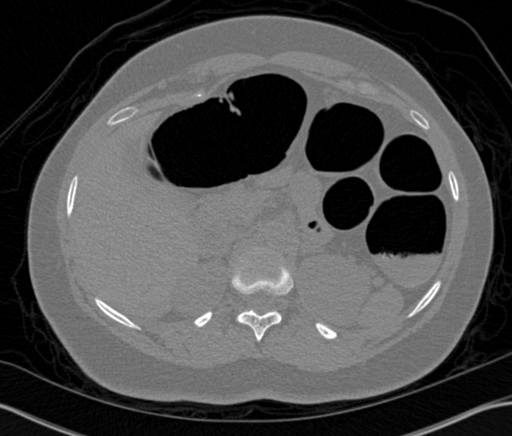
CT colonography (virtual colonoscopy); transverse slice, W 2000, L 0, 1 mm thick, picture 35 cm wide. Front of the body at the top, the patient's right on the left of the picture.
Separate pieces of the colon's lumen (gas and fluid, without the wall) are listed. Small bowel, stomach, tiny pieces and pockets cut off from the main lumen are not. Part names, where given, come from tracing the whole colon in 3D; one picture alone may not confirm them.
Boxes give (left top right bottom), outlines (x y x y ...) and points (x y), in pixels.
Position: supine (lying on the back), as the fluid layers on the posterior side.
The slice lies about 15 cm above the iliac crests. The open lumen of the colon shows in 5 places.
| Part | Side | Place | Width | Content |
| --- | --- | --- | --- | --- |
| transverse colon running into the hepatic flexure | near the midline | (152 74 306 186) | 5.6 cm | filled with gas |
| transverse colon | on the patient's left | (306 103 383 171) | 4.4 cm | filled with gas |
| sigmoid colon | on the patient's left | (323 177 372 228) | 3.1 cm | filled with gas |
| descending colon | on the patient's left | (366 195 445 286) | 5.2 cm | about 30% fluid, not tagged, about 40 HU, up to 25 mm deep, fluid at (372 251 441 286) |
| sigmoid colon | on the patient's left | (380 135 440 191) | 3.7 cm | gas-filled, no fluid |